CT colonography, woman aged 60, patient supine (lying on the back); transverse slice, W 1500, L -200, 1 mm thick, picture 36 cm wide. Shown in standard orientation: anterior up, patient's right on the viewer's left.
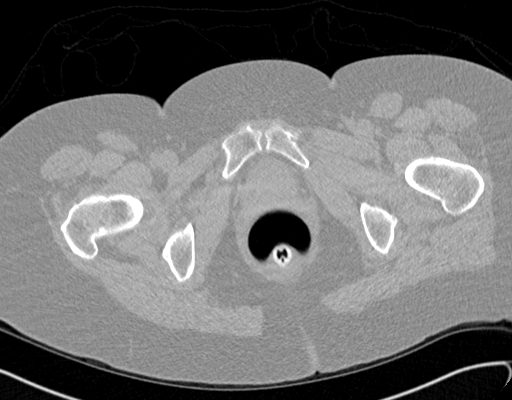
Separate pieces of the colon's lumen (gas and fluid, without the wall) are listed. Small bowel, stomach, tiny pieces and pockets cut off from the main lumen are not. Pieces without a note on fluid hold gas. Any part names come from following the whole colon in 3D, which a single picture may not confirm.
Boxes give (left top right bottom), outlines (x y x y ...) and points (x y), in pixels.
Level: about 17 cm below the top of the iliac crests. The open lumen of the colon shows in one place.
Rectum at (249 212 309 258): 2.1 cm wide.